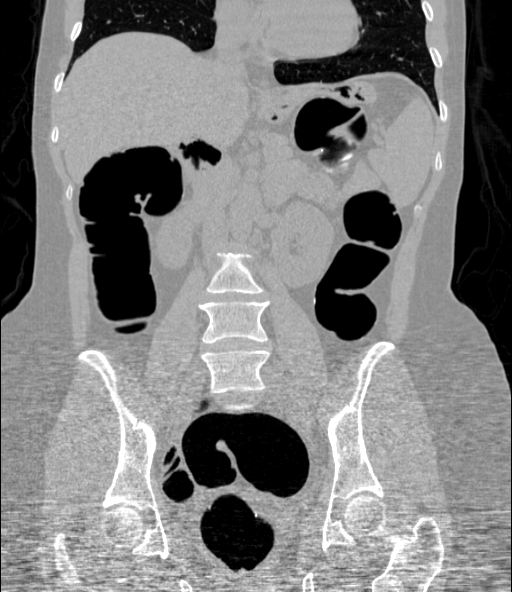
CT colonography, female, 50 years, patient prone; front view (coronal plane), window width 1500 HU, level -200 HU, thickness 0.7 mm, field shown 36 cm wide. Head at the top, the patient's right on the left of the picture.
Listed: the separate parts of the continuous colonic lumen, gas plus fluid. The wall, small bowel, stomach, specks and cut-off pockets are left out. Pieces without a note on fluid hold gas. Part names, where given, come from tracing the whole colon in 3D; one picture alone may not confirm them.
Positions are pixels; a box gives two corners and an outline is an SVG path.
8 separate pieces of colon lumen.
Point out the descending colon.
On the patient's left, outline M347 244L371 248L388 258L377 275L361 288L333 290L349 297L363 294L375 309L370 328L353 339L341 338L334 330L326 328L319 322L315 308L317 286L337 253Z, 3.0 cm wide; on the patient's left, x1=344 y1=191 x2=400 y2=247, 3.3 cm wide.
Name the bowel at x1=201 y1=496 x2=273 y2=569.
Rectum, 3.8 cm wide.
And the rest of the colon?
Stretch from the right colic (hepatic) flexure to the upper cecum or lowest ascending colon, on the patient's right, outline M148 147L162 148L172 163L177 161L181 194L172 209L162 214L145 210L152 196L150 191L143 199L140 193L133 195L139 212L128 214L137 216L146 232L148 274L155 304L148 315L113 320L99 305L93 261L103 254L90 250L95 245L88 241L85 227L96 222L80 212L81 188L85 176L100 159Z, 3.9 cm wide.
Upper cecum or lowest ascending colon, on the patient's right, x1=117 y1=324 x2=144 y2=332, 0.5 cm wide.
Sigmoid colon near the rectum, across the midline, x1=182 y1=413 x2=308 y2=496, 4.6 cm wide.
Left colic (splenic) flexure, on the patient's left, outline M316 98H329L345 108L359 109L344 122L329 128L326 132V136L337 141V146L336 144L334 147L338 150L333 151V156L329 158H325L333 154L329 148L321 146L308 150L302 149L295 138L299 112L305 104Z, 2.4 cm wide.
Left colic (splenic) flexure, on the patient's left, x1=351 y1=116 x2=365 y2=138, 0.9 cm wide.